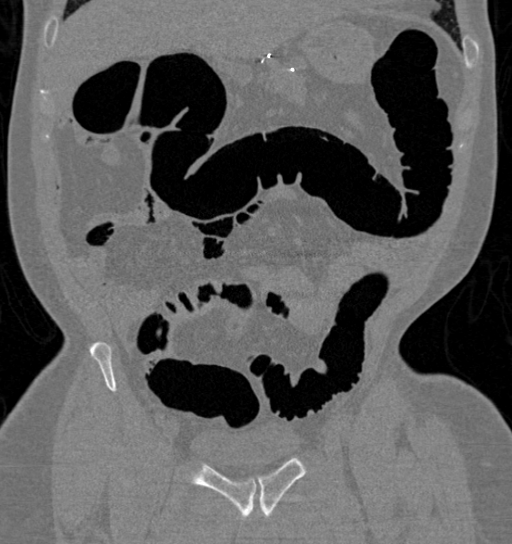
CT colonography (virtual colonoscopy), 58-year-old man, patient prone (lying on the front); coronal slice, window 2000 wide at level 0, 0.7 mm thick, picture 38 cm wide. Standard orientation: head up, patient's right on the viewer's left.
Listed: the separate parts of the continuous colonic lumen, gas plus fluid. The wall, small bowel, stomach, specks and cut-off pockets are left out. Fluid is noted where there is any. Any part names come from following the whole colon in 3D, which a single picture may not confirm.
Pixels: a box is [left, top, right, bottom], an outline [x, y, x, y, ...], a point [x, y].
Colon lumen: 8 pieces.
| Part | Side | Place | Width |
| --- | --- | --- | --- |
| right colic (hepatic) flexure | on the patient's right | [73, 62, 139, 133] | 4.0 cm |
| sigmoid colon | on the patient's right | [138, 315, 167, 353] | 1.9 cm |
| transverse colon | across the midline | outline [405, 30, 421, 31, 434, 42, 430, 70, 451, 134, 445, 148, 452, 159, 446, 166, 450, 183, 439, 215, 424, 230, 395, 237, 356, 229, 301, 186, 300, 171, 292, 183, 277, 173, 276, 183, 266, 188, 257, 175, 256, 191, 245, 204, 209, 218, 172, 209, 152, 188, 155, 142, 166, 131, 181, 130, 176, 125, 189, 106, 161, 127, 141, 124, 147, 69, 160, 56, 187, 53, 218, 77, 225, 106, 217, 126, 204, 135, 208, 148, 187, 167, 184, 180, 237, 140, 260, 134, 266, 142, 266, 135, 285, 127, 317, 129, 358, 150, 374, 169, 371, 179, 381, 176, 398, 192, 399, 223, 408, 217, 405, 194, 420, 191, 404, 184, 402, 174, 411, 167, 401, 162, 405, 153, 396, 145, 396, 128, 371, 77, 375, 63] | 4.5 cm |
| sigmoid colon | on the patient's right | outline [165, 359, 185, 360, 194, 366, 215, 365, 238, 372, 256, 397, 257, 413, 245, 424, 235, 427, 222, 414, 208, 417, 166, 405, 150, 388, 146, 377] | 3.8 cm |
| sigmoid colon | on the patient's right | [179, 293, 191, 310] | 0.4 cm |
| sigmoid colon | on the patient's right | [198, 284, 215, 301] | 0.8 cm |
| sigmoid colon | near the midline | [221, 284, 250, 306] | 1.3 cm |
| sigmoid colon near the descending colon | on the patient's left | outline [375, 274, 385, 278, 386, 290, 363, 321, 363, 357, 360, 371, 356, 372, 358, 379, 350, 383, 348, 390, 333, 392, 315, 412, 311, 407, 305, 415, 295, 414, 290, 419, 280, 416, 279, 409, 273, 412, 264, 387, 264, 372, 256, 375, 251, 370, 254, 360, 265, 355, 269, 365, 281, 365, 292, 388, 307, 369, 325, 375, 328, 367, 319, 355, 331, 329, 337, 325, 339, 304, 354, 283] | 3.0 cm |